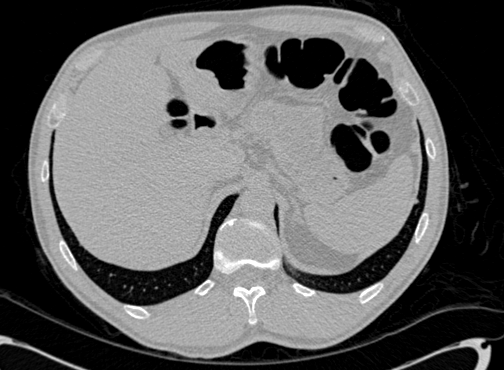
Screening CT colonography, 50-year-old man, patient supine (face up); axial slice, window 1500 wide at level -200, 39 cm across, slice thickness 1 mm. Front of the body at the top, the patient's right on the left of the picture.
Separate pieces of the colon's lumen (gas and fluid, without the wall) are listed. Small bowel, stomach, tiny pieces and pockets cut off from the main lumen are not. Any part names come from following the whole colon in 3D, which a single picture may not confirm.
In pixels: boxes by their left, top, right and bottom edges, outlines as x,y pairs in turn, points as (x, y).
The slice lies about 14 cm above the top of the iliac crests. Colon lumen: 7 pieces.
1. Right colic (hepatic) flexure, on the patient's right: (l=168, t=100, r=187, b=115); 1.2 cm wide; gas-filled, no fluid.
2. Right colic (hepatic) flexure, on the patient's right: (l=172, t=120, r=185, b=127); 0.6 cm wide; gas-filled, no fluid.
3. Transverse colon, on the patient's left: (l=266, t=38, r=343, b=88); 2.9 cm wide; no fluid.
4. Descending colon near the splenic flexure, on the patient's left: outline (341,124,350,127,355,125,364,131,364,135,362,135,354,129,352,130,370,154,369,164,362,170,356,171,350,169,345,160,338,154,336,146,331,142,334,128); 2.0 cm wide; filled with gas.
5. Transverse colon near the splenic flexure, on the patient's left: (l=334, t=59, r=351, b=83); 0.6 cm wide; no fluid.
6. Splenic flexure running into the transverse colon, on the patient's left: outline (359,59,364,59,370,64,377,74,377,79,385,80,390,87,391,94,382,97,380,103,393,99,395,109,391,114,368,115,365,108,358,107,348,110,341,103,339,92,348,83,349,76); 2.7 cm wide; gas only.
7. Splenic flexure, on the patient's left: (l=371, t=131, r=388, b=152); 1.3 cm wide; gas-filled, no fluid.